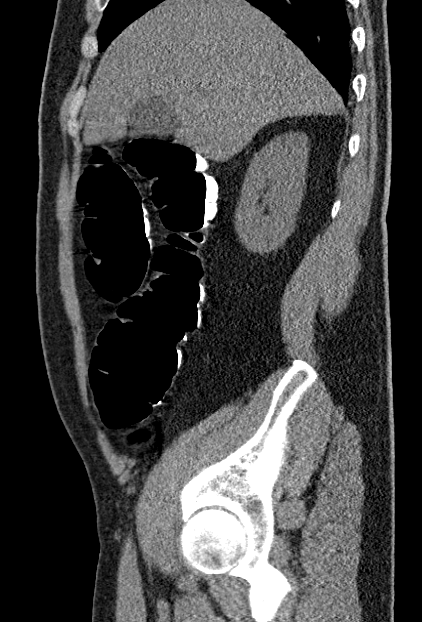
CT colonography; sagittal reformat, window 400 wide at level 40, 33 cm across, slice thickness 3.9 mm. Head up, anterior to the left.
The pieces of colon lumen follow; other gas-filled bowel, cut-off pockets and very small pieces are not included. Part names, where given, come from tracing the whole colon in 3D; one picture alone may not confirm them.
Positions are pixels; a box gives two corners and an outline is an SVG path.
Patient supine (lying on the back): fluid settles along the posterior wall.
The plane lies 8 cm right of the midline. 5 separate pieces of colon lumen.
Transverse colon at x1=78 y1=165 x2=150 y2=299: 4.1 cm wide, gas, with bright residue at its wall. Ascending colon at outline M166 246L197 261L200 275L190 280L203 286V298L195 307L200 310V322L185 329L173 343L181 351V363L161 398L144 402L150 410L142 418L110 426L102 418L90 370L105 378L111 372L92 362L93 351L101 345L98 339L108 323H134L132 316L118 313L126 302L152 293L151 284L161 277L190 279L152 265L156 252Z: 5.4 cm wide, a little fluid, tagged (410 HU), up to 6 mm deep, fluid at x1=196 y1=286 x2=203 y2=305, x1=196 y1=309 x2=200 y2=323 and x1=173 y1=347 x2=181 y2=367. Transverse colon near the hepatic flexure at x1=92 y1=156 x2=108 y2=162: 0.5 cm wide, no fluid. Hepatic flexure running into the ascending colon at outline M137 140L158 141L203 159L204 168L192 167L190 171L199 176L205 174L218 184L216 212L207 219L204 228L186 230L188 225L182 224L174 230L164 223L161 213L172 202L168 200L160 205L154 202L153 186L160 182V175L142 173L137 162L132 164L124 156L126 147Z: 3.5 cm wide, about 15% fluid, tagged bright, near 930 HU, up to 13 mm deep, fluid at x1=194 y1=155 x2=205 y2=169 and x1=202 y1=174 x2=218 y2=228. Ascending colon at x1=171 y1=237 x2=193 y2=249: 0.6 cm wide, no fluid.